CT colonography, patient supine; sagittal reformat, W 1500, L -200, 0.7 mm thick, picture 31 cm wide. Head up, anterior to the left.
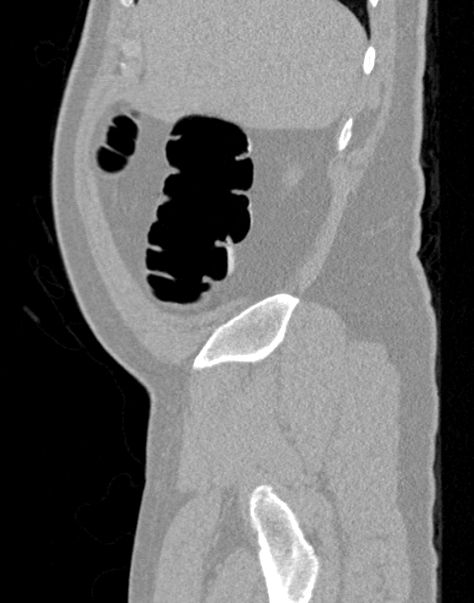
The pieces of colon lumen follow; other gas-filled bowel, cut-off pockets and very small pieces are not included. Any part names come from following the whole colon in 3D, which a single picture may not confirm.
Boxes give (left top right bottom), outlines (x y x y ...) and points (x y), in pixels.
The plane lies 10 cm right of the midline. 2 separate pieces of colon lumen.
Transverse colon near the right colic (hepatic) flexure at outline (118 116 126 116 136 127 135 137 132 138 133 151 129 155 123 156 125 163 121 168 115 171 107 171 101 167 98 160 98 153 101 148 103 147 106 150 120 154 121 156 123 155 107 142 110 127 117 126 114 123 114 119): 1.5 cm wide, no fluid. Ascending colon near the cecum at (147 116 252 302): 4.3 cm wide, under 5% fluid, contrast-tagged, about 310 HU, up to 5 mm deep, fluid at (247 138 251 150) and (225 246 232 274).